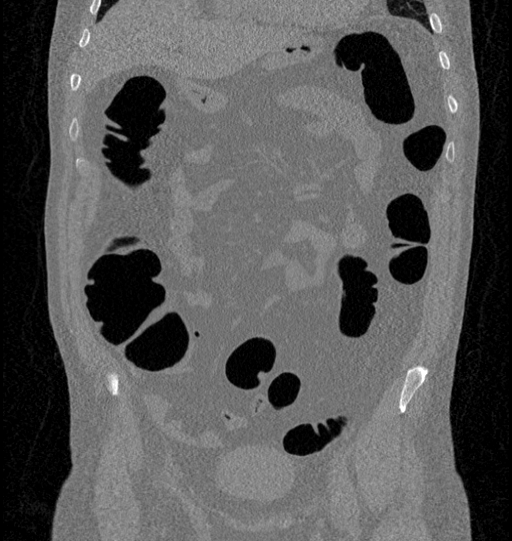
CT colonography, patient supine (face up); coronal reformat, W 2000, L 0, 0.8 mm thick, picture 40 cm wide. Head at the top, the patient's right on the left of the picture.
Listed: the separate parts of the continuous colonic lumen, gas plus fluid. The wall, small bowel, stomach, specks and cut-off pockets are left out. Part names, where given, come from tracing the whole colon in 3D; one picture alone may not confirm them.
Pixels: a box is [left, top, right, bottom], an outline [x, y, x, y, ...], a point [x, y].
The open lumen of the colon shows in 11 places.
1. Stretch from the ascending colon to the cecum, on the patient's right: [85, 250, 164, 343]; 4.9 cm wide; filled with gas.
2. Right colic (hepatic) flexure running into the ascending colon, on the patient's right: outline [145, 76, 164, 90, 157, 109, 162, 111, 164, 119, 156, 126, 158, 131, 147, 138, 147, 146, 138, 151, 142, 160, 138, 167, 146, 169, 148, 177, 128, 183, 112, 172, 107, 164, 112, 161, 102, 151, 109, 148, 104, 142, 106, 135, 125, 142, 129, 140, 126, 135, 107, 128, 119, 130, 122, 126, 105, 112, 127, 81]; 3.5 cm wide; no fluid.
3. Cecum, on the patient's right: [126, 313, 187, 370]; 3.4 cm wide; gas-filled, no fluid.
4. Sigmoid colon, near the midline: [226, 338, 274, 388]; 2.5 cm wide; filled with gas.
5. Sigmoid colon, near the midline: [268, 373, 299, 407]; 2.2 cm wide; filled with gas.
6. Sigmoid colon, on the patient's left: outline [329, 419, 334, 421, 341, 420, 342, 423, 340, 424, 339, 432, 333, 435, 319, 450, 317, 449, 305, 454, 296, 454, 288, 452, 285, 449, 284, 438, 290, 430, 299, 425, 303, 424, 305, 426, 309, 424, 319, 436, 318, 425, 321, 424, 329, 431, 331, 428, 327, 422]; 2.2 cm wide; gas only.
7. Descending colon running into the left colic (splenic) flexure, on the patient's left: outline [368, 32, 384, 37, 400, 60, 413, 103, 413, 111, 406, 121, 385, 122, 372, 112, 364, 92, 362, 71, 366, 66, 363, 62, 356, 70, 347, 68, 342, 60, 341, 65, 337, 63, 335, 49, 339, 42, 346, 36]; 3.5 cm wide; gas only.
8. Sigmoid colon, on the patient's left: [339, 256, 376, 336]; 2.5 cm wide; filled with gas.
9. Descending colon, on the patient's left: [387, 194, 429, 242]; 2.9 cm wide; filled with gas.
10. Descending colon, on the patient's left: [390, 246, 426, 283]; 2.4 cm wide; filled with gas.
11. Descending colon, on the patient's left: [404, 126, 445, 170]; 2.7 cm wide; gas only.